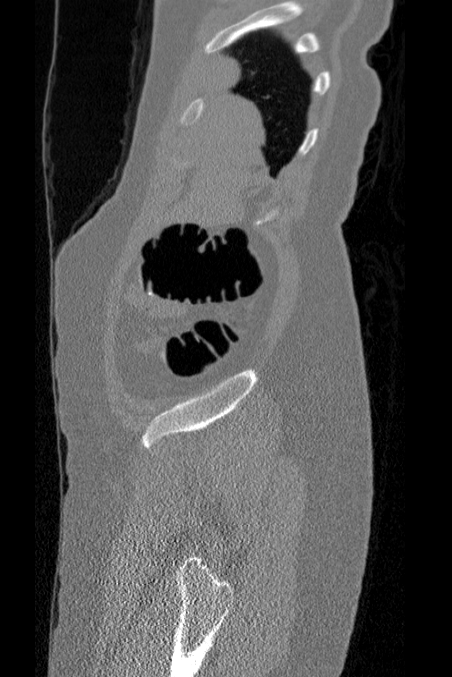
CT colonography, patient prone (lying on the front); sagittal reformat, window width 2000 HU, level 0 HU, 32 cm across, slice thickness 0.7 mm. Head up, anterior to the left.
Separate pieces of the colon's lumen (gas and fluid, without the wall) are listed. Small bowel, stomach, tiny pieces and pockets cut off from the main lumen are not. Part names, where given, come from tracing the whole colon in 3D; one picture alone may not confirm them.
Boxes give (left top right bottom), outlines (x y x y ...) and points (x y), in pixels.
The plane lies 12 cm right of the midline. 3 separate pieces of colon lumen.
1. Transverse colon running into the right colic (hepatic) flexure: (142 225 261 303); 3.8 cm wide; gas, with bright residue at its wall.
2. Ascending colon: outline (188 332 191 333 197 342 201 340 215 357 215 360 204 364 198 372 183 375 175 373 169 365 168 359 165 358 164 360 161 353 164 340 169 341 172 338 176 338 181 346 185 347 186 342 182 335); 2.0 cm wide; 5% of it is fluid, up to 6 mm deep, fluid at (161 340 168 358).
3. Ascending colon: outline (200 321 211 321 218 324 221 334 227 341 226 351 221 355 216 351 214 346 208 340 201 336 195 329 195 324); 1.3 cm wide; gas only.